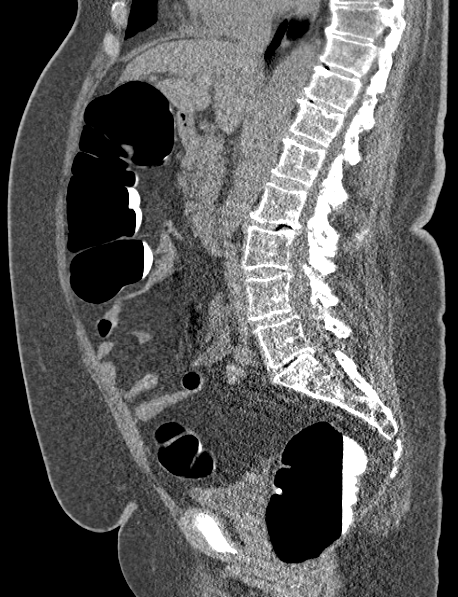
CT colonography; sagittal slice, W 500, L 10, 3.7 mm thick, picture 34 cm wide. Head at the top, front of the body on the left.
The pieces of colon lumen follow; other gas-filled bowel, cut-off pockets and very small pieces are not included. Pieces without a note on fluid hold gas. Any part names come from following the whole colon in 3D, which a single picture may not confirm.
In pixels: boxes by their left, top, right and bottom edges, outlines as x,y pairs in turn, points as (x, y).
Position: supine (lying on the back), as the fluid layers on the back side.
The plane lies in the midline. 7 separate pieces of colon lumen.
1. Colon: (l=68, t=127, r=140, b=249); 4.5 cm wide; about 5% fluid, tagged bright, near 1010 HU, up to 11 mm deep, fluid at (l=126, t=188, r=140, b=230).
2. Colon: (l=71, t=241, r=152, b=302); 3.7 cm wide; 5% of it is fluid, contrast-tagged, about 940 HU, up to 9 mm deep, fluid at (l=141, t=242, r=152, b=276).
3. Colon: outline (132,82,147,84,164,97,172,120,168,153,142,164,135,161,138,149,133,142,117,141,103,128,85,119,92,101); 4.4 cm wide.
4. Colon: (l=158, t=425, r=180, b=439); 0.9 cm wide.
5. Colon: outline (187,436,191,436,196,440,197,443,186,469,180,473,172,472,162,463,159,455,171,445,183,438,186,438); 1.9 cm wide.
6. Colon: (l=190, t=455, r=210, b=475); 1.0 cm wide.
7. Colon: (l=267, t=422, r=366, b=562); 5.2 cm wide; 15% of it is fluid, tagged (810 HU), up to 21 mm deep, fluid at (l=339, t=433, r=366, b=533).